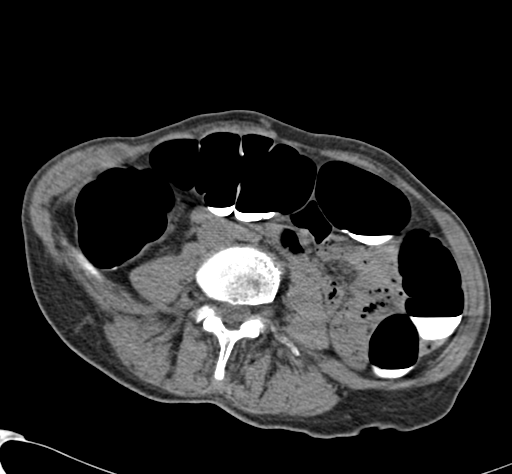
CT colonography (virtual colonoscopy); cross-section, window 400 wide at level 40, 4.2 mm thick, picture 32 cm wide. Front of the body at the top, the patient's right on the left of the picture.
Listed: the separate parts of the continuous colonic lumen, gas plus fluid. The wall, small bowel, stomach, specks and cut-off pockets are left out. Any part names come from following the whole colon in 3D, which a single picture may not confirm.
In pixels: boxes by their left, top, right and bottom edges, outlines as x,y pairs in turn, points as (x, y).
Position: supine (face up), as the fluid layers on the posterior side.
Level: at the top of the iliac crests. The open lumen of the colon shows in 5 places.
| Part | Side | Place | Width | Content |
| --- | --- | --- | --- | --- |
| ascending colon near the right colic (hepatic) flexure | on the patient's right | (l=76, t=169, r=171, b=266) | 4.3 cm | gas only |
| transverse colon near the right colic (hepatic) flexure | across the midline | (l=152, t=134, r=314, b=220) | 3.9 cm | 5% of it is fluid, contrast-tagged, about 1220 HU, fluid at (l=208, t=204, r=281, b=220) |
| transverse colon | on the patient's left | (l=318, t=163, r=408, b=243) | 4.0 cm | 5% of it is fluid, tagged bright, near 1150 HU, fluid at (l=343, t=228, r=391, b=243) |
| descending colon near the sigmoid colon | on the patient's left | (l=370, t=316, r=416, b=375) | 2.8 cm | fluid fills about 10%, tagged bright, near 910 HU, up to 7 mm deep, fluid at (l=375, t=365, r=407, b=375) |
| transverse colon | on the patient's left | (l=400, t=232, r=461, b=337) | 3.3 cm | 15% of it is fluid, contrast-tagged, about 1140 HU, up to 15 mm deep, fluid at (l=413, t=314, r=460, b=337) |
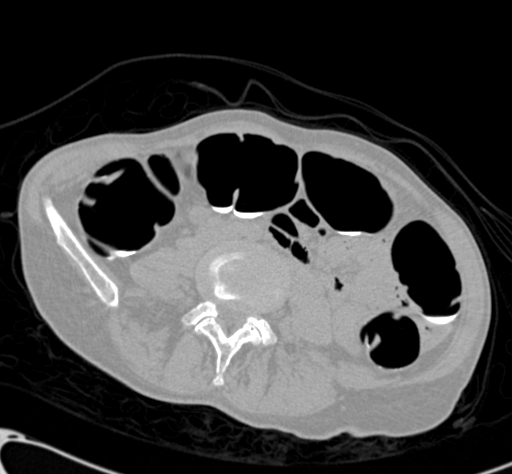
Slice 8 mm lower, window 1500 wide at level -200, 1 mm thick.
6 separate pieces of colon lumen.
| Part | Side | Place | Width | Content |
| --- | --- | --- | --- | --- |
| ascending colon | on the patient's right | outline (123,159,137,162,174,209,166,223,153,223,153,236,136,249,117,248,92,236,85,230,79,214,80,203,92,207,97,201,86,193,90,184,107,186,125,169,96,173) | 3.8 cm | gas, with bright residue at its wall |
| ascending colon near the cecum | on the patient's right | outline (154,155,164,157,168,160,178,183,178,190,176,193,171,192,161,182,152,170,149,164,149,158) | 1.1 cm | gas only |
| transverse colon | near the midline | (l=197, t=134, r=297, b=217) | 4.7 cm | 5% of it is fluid, tagged bright, near 1080 HU, fluid at (l=212, t=204, r=265, b=217) |
| transverse colon | on the patient's left | (l=302, t=152, r=391, b=235) | 4.0 cm | under 5% fluid, contrast-tagged, about 860 HU, up to 3 mm deep, fluid at (l=343, t=231, r=361, b=235) |
| descending colon near the sigmoid colon | on the patient's left | (l=361, t=313, r=418, b=367) | 2.3 cm | filled with gas |
| transverse colon | on the patient's left | (l=392, t=221, r=460, b=323) | 3.4 cm | about 5% fluid, tagged bright, near 880 HU, up to 7 mm deep, fluid at (l=424, t=313, r=455, b=323) |
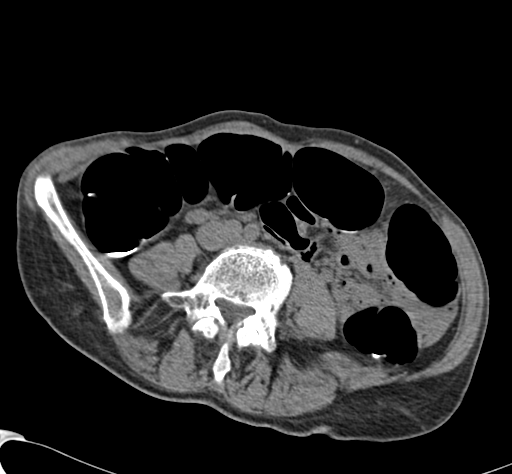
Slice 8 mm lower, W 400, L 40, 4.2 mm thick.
The open lumen of the colon shows in 6 places.
| Part | Side | Place | Width | Content |
| --- | --- | --- | --- | --- |
| ascending colon | on the patient's right | (l=83, t=149, r=180, b=250) | 3.6 cm | gas-filled; some tagged residue lies along the wall |
| cecum near the ascending colon | on the patient's right | outline (173,146,187,147,195,154,205,181,204,192,195,200,187,199,183,192,167,151) | 1.6 cm | gas only |
| transverse colon | near the midline | (l=200, t=135, r=290, b=208) | 3.6 cm | no fluid |
| transverse colon | on the patient's left | (l=294, t=149, r=382, b=228) | 3.7 cm | gas only |
| sigmoid-descending junction | on the patient's left | (l=345, t=308, r=414, b=360) | 2.5 cm | filled with gas |
| transverse colon | on the patient's left | (l=387, t=207, r=455, b=302) | 3.7 cm | no fluid |